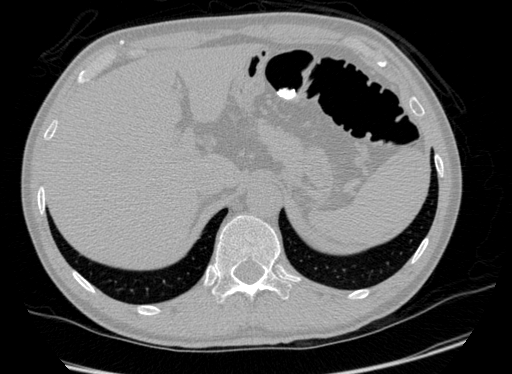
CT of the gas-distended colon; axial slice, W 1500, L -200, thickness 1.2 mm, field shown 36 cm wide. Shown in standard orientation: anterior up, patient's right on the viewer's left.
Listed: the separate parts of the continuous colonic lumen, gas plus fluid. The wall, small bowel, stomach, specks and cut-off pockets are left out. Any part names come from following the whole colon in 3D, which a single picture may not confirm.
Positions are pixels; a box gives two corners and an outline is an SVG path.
The fluid lies against the back wall of the bowel, so the patient is supine.
Height: about 15 cm above the top of the iliac crests. Colon lumen: 2 pieces.
Transverse colon, on the patient's left, at outline M298 50L307 52L312 58L300 71L301 83L295 91L296 95L293 98H284L277 94L276 89L268 80L266 67L272 58Z: 2.4 cm wide, fluid fills about 15%, contrast-tagged, about 760 HU, up to 8 mm deep, fluid at x1=276 y1=87 x2=296 y2=98. Splenic flexure running into the transverse colon, on the patient's left, at outline M325 58L344 61L343 68L354 66L355 71L366 76L368 87L376 83L380 94L388 90L395 95L402 112L393 120L397 123L407 116L418 136L405 143L384 138L372 140L368 130L361 137L354 136L352 128L346 130L343 123H336L323 110L319 92L308 97L307 90L314 79L310 77L312 71Z: 3.4 cm wide, gas only.
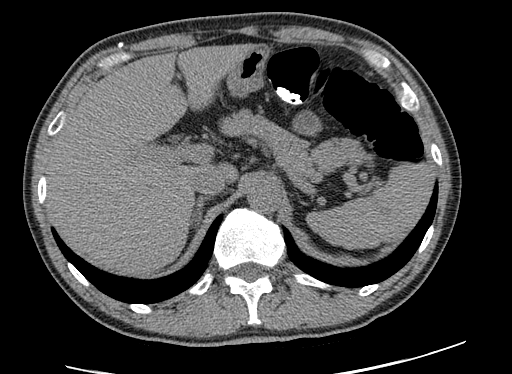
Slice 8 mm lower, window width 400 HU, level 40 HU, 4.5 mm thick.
Colon lumen: 2 pieces.
Transverse colon, on the patient's left, at x1=268 y1=48 x2=317 y2=102: 2.7 cm wide, fluid fills about 15%, tagged (580 HU), up to 13 mm deep, fluid at x1=276 y1=85 x2=300 y2=102. Splenic flexure, on the patient's left, at outline M336 71V76L349 73L386 92L398 107V113L406 114L415 125L421 153L404 158L382 155L376 150V137L352 131L332 113L324 99L329 88L326 87Z: 3.4 cm wide, no fluid.
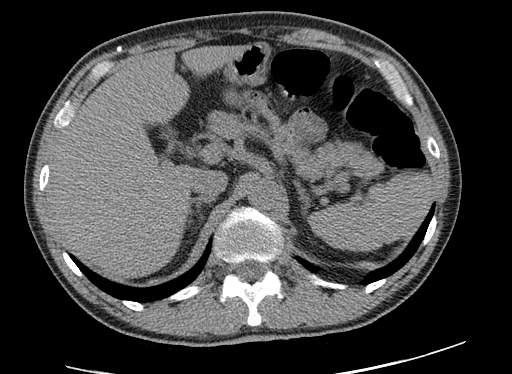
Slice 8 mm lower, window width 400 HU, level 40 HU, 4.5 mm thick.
3 separate pieces of colon lumen.
Transverse colon, on the patient's left, at x1=277 y1=51 x2=327 y2=93: 2.5 cm wide, gas only. Splenic flexure, on the patient's left, at x1=337 y1=80 x2=351 y2=105: 1.0 cm wide, gas-filled, no fluid. Splenic flexure, on the patient's left, at outline M363 91L378 95L391 103L408 120L412 128L409 130L417 138V148L424 161L422 164L398 165L386 159L381 152L375 151L373 145L384 136V131L357 126L348 115L350 107Z: 2.5 cm wide, no fluid.